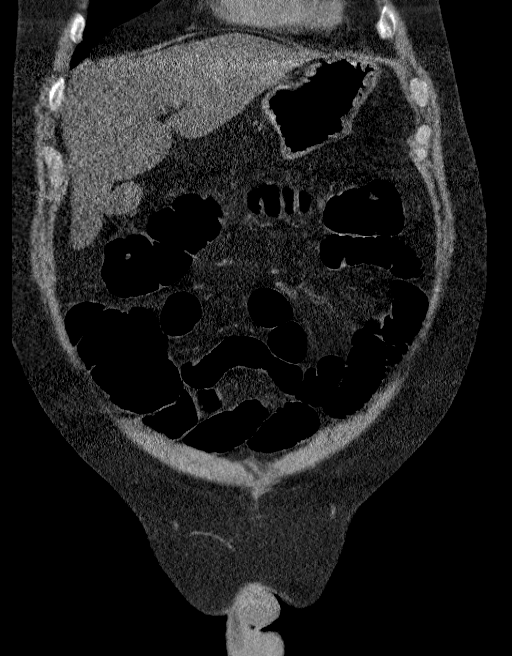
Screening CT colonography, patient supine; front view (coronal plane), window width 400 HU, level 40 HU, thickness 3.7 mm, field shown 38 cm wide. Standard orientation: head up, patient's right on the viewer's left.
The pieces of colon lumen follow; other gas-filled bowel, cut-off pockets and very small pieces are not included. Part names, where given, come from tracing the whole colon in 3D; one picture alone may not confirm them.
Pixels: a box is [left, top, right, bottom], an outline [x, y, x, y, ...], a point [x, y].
The open lumen of the colon shows in 5 places.
1. Colonic loop, on the patient's right: outline [81, 304, 96, 304, 102, 307, 89, 320, 83, 330, 73, 341, 71, 334, 68, 330, 66, 321, 69, 312, 73, 308]; 1.6 cm wide; gas-filled, no fluid.
2. Colonic loop, on the patient's right: [79, 310, 178, 412]; 5.0 cm wide; no fluid.
3. Colonic loop, on the patient's right: outline [185, 197, 213, 204, 219, 225, 213, 236, 205, 238, 205, 243, 194, 252, 181, 247, 190, 262, 172, 282, 163, 284, 157, 276, 156, 288, 145, 292, 122, 295, 110, 290, 102, 272, 110, 244, 120, 242, 123, 262, 136, 257, 136, 245, 132, 242, 135, 240, 144, 240, 153, 248, 155, 243, 162, 244, 153, 237, 152, 224, 161, 212, 176, 213, 175, 204]; 3.0 cm wide; gas only.
4. Colonic loop, near the midline: [265, 190, 277, 210]; 0.9 cm wide; filled with gas.
5. Colonic loop, on the patient's left: [324, 181, 402, 233]; 2.7 cm wide; gas-filled, no fluid.